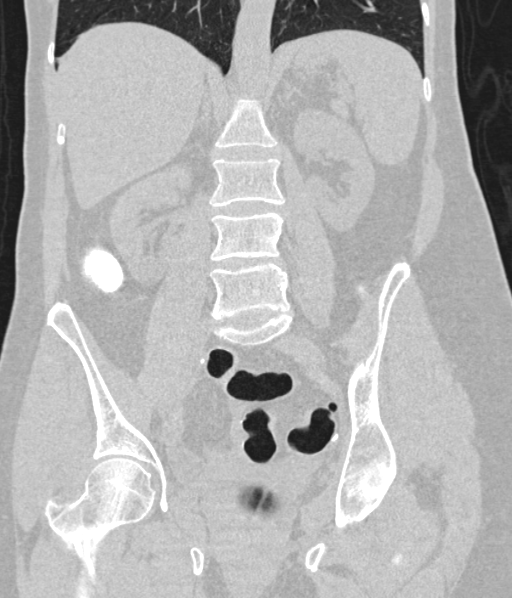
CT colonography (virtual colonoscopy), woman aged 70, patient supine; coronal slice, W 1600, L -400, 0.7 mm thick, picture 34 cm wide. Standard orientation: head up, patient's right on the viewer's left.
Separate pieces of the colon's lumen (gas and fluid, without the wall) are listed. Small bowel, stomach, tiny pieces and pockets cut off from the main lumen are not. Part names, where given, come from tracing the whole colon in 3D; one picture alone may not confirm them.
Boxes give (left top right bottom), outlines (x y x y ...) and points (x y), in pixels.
Colon lumen: 5 pieces.
Ascending colon, on the patient's right, at (83 248 123 291): 2.0 cm wide, fluid-filled, almost no gas, tagged bright, near 1220 HU. Sigmoid colon, near the midline, at (208 350 231 377): 1.4 cm wide, filled with gas. Sigmoid colon, near the midline, at (228 371 291 400): 1.7 cm wide, gas only. Sigmoid colon, near the midline, at (243 411 275 461): 1.7 cm wide, gas-filled, no fluid. Sigmoid colon, on the patient's left, at outline (320 408 328 412 327 417 333 423 330 437 321 449 317 451 301 451 288 440 289 435 294 429 307 431 311 424 312 414): 1.5 cm wide, no fluid.